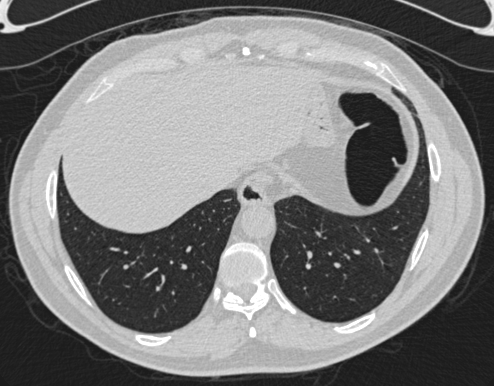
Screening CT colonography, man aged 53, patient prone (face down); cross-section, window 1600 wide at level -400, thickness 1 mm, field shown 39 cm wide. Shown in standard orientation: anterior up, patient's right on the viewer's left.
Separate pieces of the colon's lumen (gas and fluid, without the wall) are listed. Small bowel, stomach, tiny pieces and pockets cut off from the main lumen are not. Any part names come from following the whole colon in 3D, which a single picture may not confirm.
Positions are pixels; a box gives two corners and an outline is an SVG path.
Level: about 23 cm above the top of the iliac crests. Colon lumen: one piece.
Left colic (splenic) flexure, on the patient's left, at x1=340 y1=93 x2=406 y2=205: 3.6 cm wide, no fluid.